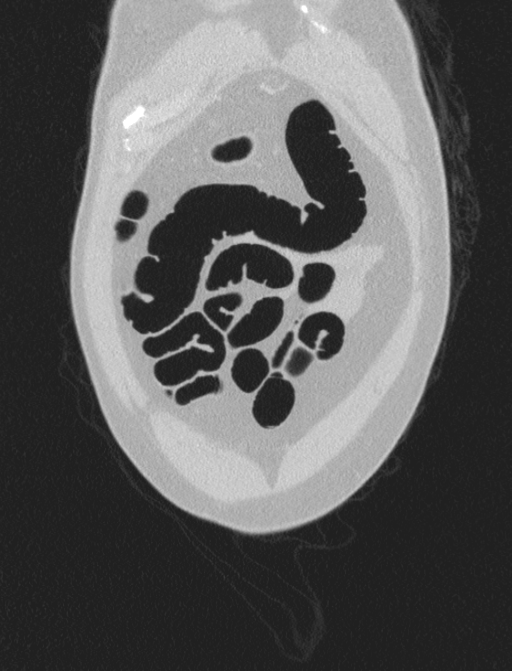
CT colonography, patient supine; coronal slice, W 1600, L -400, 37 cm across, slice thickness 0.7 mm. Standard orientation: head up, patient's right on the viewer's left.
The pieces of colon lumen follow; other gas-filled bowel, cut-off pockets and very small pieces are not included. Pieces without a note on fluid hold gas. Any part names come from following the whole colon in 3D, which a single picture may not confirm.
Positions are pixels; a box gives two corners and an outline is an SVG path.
Colon lumen: 3 pieces.
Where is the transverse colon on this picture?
On the patient's right, x1=117 y1=221 x2=134 y2=237, 1.1 cm wide; across the midline, outline M314 100L332 119L334 128L327 131L338 139L336 147L349 156L347 172L357 173L364 188L357 199L365 213L356 230L314 252L269 241L252 229L222 230L221 237L210 238L193 296L180 314L158 330L136 329L123 300L132 294L146 303L155 298L137 286L136 271L145 257L160 261L149 252L150 236L190 190L249 185L268 199L297 207L301 225L309 215L307 204L325 208L308 192L286 141L293 111Z, 3.9 cm wide; transverse colon running into the right colic (hepatic) flexure, on the patient's right, x1=123 y1=192 x2=146 y2=218, 1.5 cm wide.